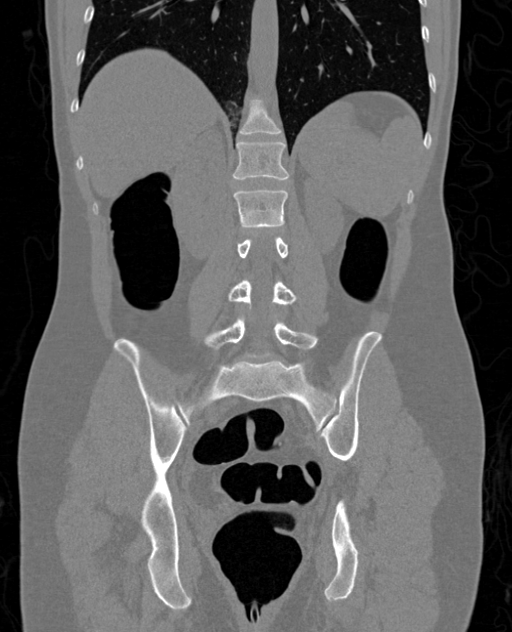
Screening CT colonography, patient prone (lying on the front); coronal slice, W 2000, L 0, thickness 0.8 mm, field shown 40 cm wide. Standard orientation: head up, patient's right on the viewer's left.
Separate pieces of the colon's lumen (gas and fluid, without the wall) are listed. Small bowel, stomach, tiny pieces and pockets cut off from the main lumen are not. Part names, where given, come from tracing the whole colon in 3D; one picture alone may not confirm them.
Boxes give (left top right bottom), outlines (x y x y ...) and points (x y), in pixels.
Colon lumen: 7 pieces.
1. Right colic (hepatic) flexure running into the ascending colon, on the patient's right: (111 173 178 308); 5.0 cm wide; gas-filled, no fluid.
2. Sigmoid colon, on the patient's right: (193 415 247 463); 2.6 cm wide; no fluid.
3. Rectum, near the midline: outline (252 512 289 516 292 528 287 528 290 523 283 522 272 529 292 538 301 557 278 596 262 603 259 611 255 598 249 602 249 620 245 604 213 552 213 543 226 523); 5.3 cm wide; gas only.
4. Sigmoid colon, near the midline: (221 463 313 503); 2.7 cm wide; gas only.
5. Sigmoid colon, near the midline: outline (259 409 274 411 283 422 282 430 274 436 271 446 265 450 260 449 256 444 256 425 254 420 248 415 249 412); 2.0 cm wide; gas-filled, no fluid.
6. Sigmoid colon, on the patient's left: (306 462 320 485); 0.9 cm wide; no fluid.
7. Descending colon, on the patient's left: (340 218 387 300); 3.3 cm wide; filled with gas.